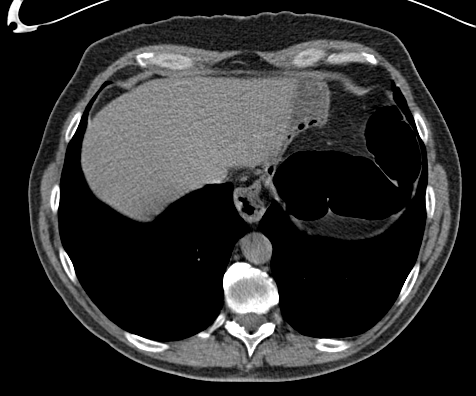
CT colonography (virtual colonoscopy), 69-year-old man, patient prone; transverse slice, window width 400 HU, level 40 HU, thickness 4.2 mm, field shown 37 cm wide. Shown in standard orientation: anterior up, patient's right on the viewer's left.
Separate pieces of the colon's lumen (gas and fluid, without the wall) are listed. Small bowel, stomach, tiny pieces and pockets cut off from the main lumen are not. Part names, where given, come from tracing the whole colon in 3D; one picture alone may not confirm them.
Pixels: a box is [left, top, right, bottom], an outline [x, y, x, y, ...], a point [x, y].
Height: about 19 cm above the iliac crests. Colon lumen: 2 pieces.
1. Loop of colon, on the patient's left: [275, 152, 409, 218]; 4.4 cm wide; gas only.
2. Loop of colon, on the patient's left: [367, 108, 419, 181]; 3.3 cm wide; gas-filled, no fluid.